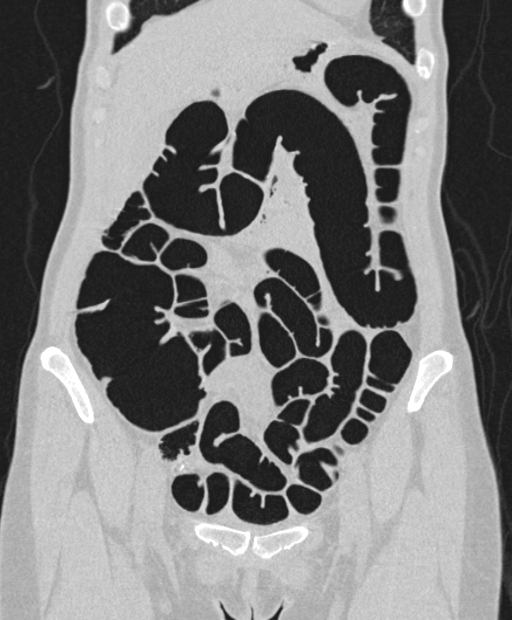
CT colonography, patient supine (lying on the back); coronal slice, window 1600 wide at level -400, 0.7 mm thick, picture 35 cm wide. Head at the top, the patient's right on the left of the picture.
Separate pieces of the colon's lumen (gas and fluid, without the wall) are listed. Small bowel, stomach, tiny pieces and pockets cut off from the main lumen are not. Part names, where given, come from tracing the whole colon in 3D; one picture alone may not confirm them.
Positions are pixels; a box gives two corners and an outline is an SVG path.
Colon lumen: 11 pieces.
| Part | Side | Place | Width | Content |
| --- | --- | --- | --- | --- |
| cecum near the ascending colon | on the patient's right | outline M101 252L117 254L136 266H155L171 278L170 307L153 306L163 314L153 322L168 323L158 344H165L179 333L196 356L200 378L197 387L205 393L197 401L196 411L176 424L148 429L129 420L108 397L107 387L113 378H98L79 346L78 315L101 311L111 300L108 297L77 307L87 269L95 254Z | 5.7 cm | no fluid |
| transverse colon running into the right colic (hepatic) flexure | on the patient's right | outline M199 102L218 106L227 128L225 136L208 153H219L218 162L197 167L198 171L216 170L215 179L200 184L197 191H215L218 226L226 229L220 190L226 175L239 174L262 192L253 219L231 234L190 231L157 217L144 190V182L151 173L159 176L154 170L156 161L160 157L168 159L164 150L177 153L166 142L168 129L182 111Z | 3.4 cm | filled with gas |
| transverse colon | on the patient's left | outline M279 90L298 91L315 99L333 113L351 137L366 187L367 219L362 226L369 229L370 236L369 248L364 253L369 262L362 273L374 271L377 292L381 289L380 270L395 281L402 279L401 270L382 265L380 256L381 233L398 234L415 291L407 320H398L391 327L362 325L338 301L321 258L309 208L311 198L306 192L308 184L294 166L301 152L298 149L287 150L282 144L283 137L278 135L261 180L234 167L236 130L240 120L247 119L248 106L255 99Z | 4.0 cm | filled with gas |
| sigmoid colon | on the patient's left | outline M319 448L329 450L335 459V463L323 460L318 461L319 466L331 483L330 486L323 489H319L301 479L300 464L297 462L300 455L311 453Z | 1.5 cm | filled with gas |
| splenic flexure running into the transverse colon | on the patient's left | outline M353 55L372 57L387 64L405 84L410 102L398 163H376L373 150L379 146L372 139L375 113L385 111L376 104L398 94L380 93L366 102L363 91L357 89V101L348 105L339 101L327 86L325 71L330 62Z | 2.6 cm | no fluid |
| sigmoid colon | on the patient's left | x1=341 y1=419 x2=367 y2=444 | 1.4 cm | gas only |
| sigmoid colon | on the patient's left | x1=357 y1=408 x2=373 y2=420 | 0.5 cm | no fluid |
| sigmoid colon | on the patient's left | outline M365 390L377 394L385 400L381 411H374L361 403L360 400Z | 1.1 cm | no fluid |
| sigmoid colon near the descending colon | on the patient's left | x1=367 y1=331 x2=410 y2=391 | 2.7 cm | filled with gas |
| transverse colon near the splenic flexure | on the patient's left | x1=375 y1=168 x2=398 y2=201 | 1.4 cm | gas only |
| transverse colon | on the patient's left | x1=380 y1=207 x2=393 y2=220 | 0.7 cm | gas only |